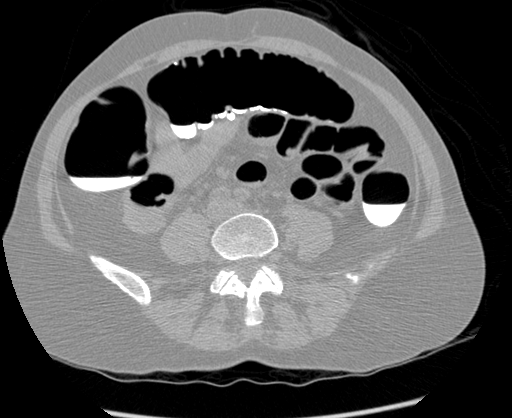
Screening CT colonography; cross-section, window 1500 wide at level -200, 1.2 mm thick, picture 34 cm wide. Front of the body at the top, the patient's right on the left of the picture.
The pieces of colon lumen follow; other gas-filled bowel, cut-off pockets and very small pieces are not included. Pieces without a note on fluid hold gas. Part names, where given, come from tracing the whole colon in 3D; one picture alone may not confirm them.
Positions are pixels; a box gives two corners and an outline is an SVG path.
Patient supine (face up): fluid settles along the back wall.
Level: at the iliac crests. The open lumen of the colon shows in 3 places.
| Part | Side | Place | Width | Content |
| --- | --- | --- | --- | --- |
| ascending colon near the cecum | on the patient's right | x1=65 y1=87 x2=147 y2=191 | 4.1 cm | fluid fills about 15%, tagged (1140 HU), up to 11 mm deep, fluid at x1=70 y1=175 x2=140 y2=191 |
| transverse colon | across the midline | outline M227 48L238 58L242 50L249 49L260 60L271 53L289 56L322 72L350 96L349 117L337 122L273 106L266 111L237 113L233 119L215 117L213 112L209 127L198 129L189 138L177 136L167 111L149 96V82L171 65L178 66L180 61L185 68V58H195L201 67L202 56L217 50L223 58Z | 3.9 cm | 5% of it is fluid, contrast-tagged, about 1310 HU, up to 12 mm deep, fluid at x1=214 y1=105 x2=270 y2=119 and x1=171 y1=121 x2=212 y2=138 |
| descending colon near the sigmoid colon | on the patient's left | x1=363 y1=173 x2=408 y2=226 | 2.9 cm | about 40% fluid, contrast-tagged, about 1250 HU, up to 17 mm deep, fluid at x1=363 y1=201 x2=404 y2=226 |